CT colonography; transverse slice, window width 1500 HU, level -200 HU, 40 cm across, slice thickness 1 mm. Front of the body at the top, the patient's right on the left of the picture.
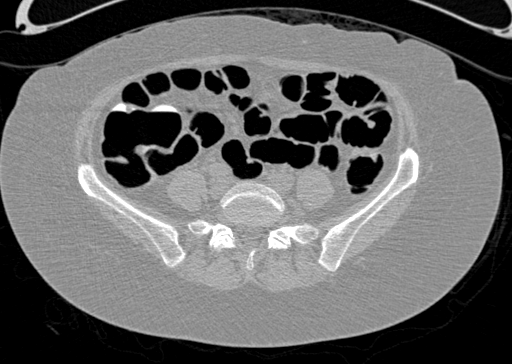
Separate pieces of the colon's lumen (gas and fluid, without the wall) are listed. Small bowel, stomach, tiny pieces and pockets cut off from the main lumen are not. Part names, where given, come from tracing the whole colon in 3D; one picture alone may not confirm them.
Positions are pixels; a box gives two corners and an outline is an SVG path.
The fluid lies against the anterior wall of the bowel, so the patient is prone (face down).
Level: about 2 cm below the iliac crests. 2 separate pieces of colon lumen.
1. Cecum near the ascending colon, on the patient's right: outline M119 104L124 105L123 112L126 114L134 111L150 113L156 107L168 106L174 108L180 119L179 131L169 146L139 143L133 147L132 152L140 158L149 175L146 181L134 186L120 183L105 165L106 161L129 163L121 154L105 156L102 148L106 139L107 117Z; 2.8 cm wide; about 5% fluid, tagged (670 HU), up to 5 mm deep, fluid at x1=113 y1=104 x2=124 y2=111 and x1=151 y1=106 x2=175 y2=112.
2. Junction of the sigmoid and descending colon, on the patient's left: outline M379 155L382 163L372 181L370 183L364 184L361 187L365 189L364 190L360 192H353L352 189H357L358 187L349 183L348 180L347 172L350 169L351 161L358 157H365L370 158L373 163H376Z; 2.0 cm wide; gas-filled, no fluid.